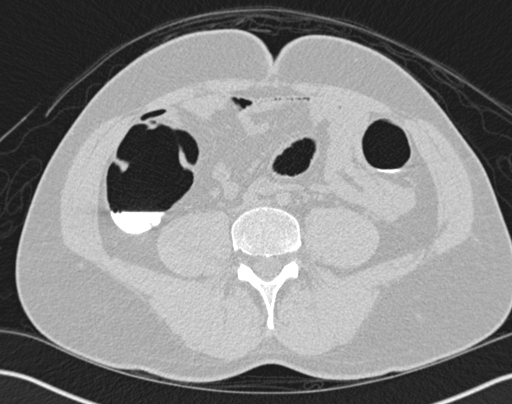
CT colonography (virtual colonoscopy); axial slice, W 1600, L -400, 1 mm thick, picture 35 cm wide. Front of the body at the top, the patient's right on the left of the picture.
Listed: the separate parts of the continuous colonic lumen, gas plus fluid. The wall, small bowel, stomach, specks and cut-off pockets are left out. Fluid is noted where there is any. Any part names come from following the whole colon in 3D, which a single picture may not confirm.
Boxes give (left top right bottom), outlines (x y x y ...) and points (x y), in pixels.
Position: supine, as the fluid layers on the posterior side.
The slice lies at the iliac crests. 3 separate pieces of colon lumen.
1. Ascending colon near the cecum, on the patient's right: (107 125 197 232); 4.0 cm wide; about 15% fluid, contrast-tagged, about 1160 HU, up to 16 mm deep, fluid at (112 210 162 232).
2. Sigmoid colon, near the midline: outline (305 138 311 140 314 145 314 150 307 167 292 175 286 173 282 174 275 170 273 165 277 157 286 149 290 148 294 143); 1.9 cm wide.
3. Descending colon, on the patient's left: (363 120 409 168); 3.1 cm wide; gas, with bright residue at its wall.